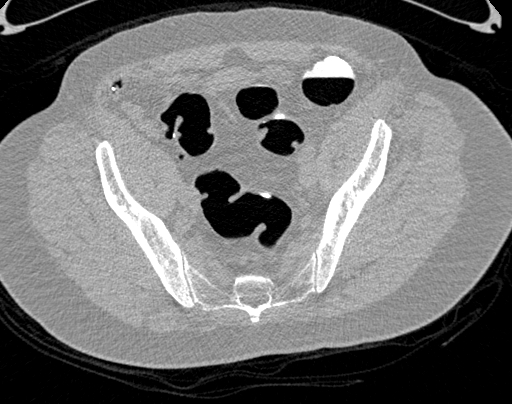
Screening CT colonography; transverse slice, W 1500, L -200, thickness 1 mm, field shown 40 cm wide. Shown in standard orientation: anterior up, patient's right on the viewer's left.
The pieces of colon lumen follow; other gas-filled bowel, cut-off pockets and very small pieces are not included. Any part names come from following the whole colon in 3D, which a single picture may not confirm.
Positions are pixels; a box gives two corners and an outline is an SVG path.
The fluid lies against the anterior wall of the bowel, so the patient is prone (face down).
The slice lies about 10 cm below the top of the iliac crests. 5 separate pieces of colon lumen.
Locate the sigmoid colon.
On the patient's right, outline M185 93L202 97L209 112V126L205 130L212 135V141L207 149L195 155L190 154L180 144L179 139L182 133L178 129L184 118L180 114L176 115L170 138L166 136L170 129L169 125L161 119L162 114L174 101Z, 2.2 cm wide, no fluid; sigmoid colon near the rectum, across the midline, outline M216 170L228 174L238 184V190L227 198L229 204L250 193L264 200L275 197L288 207L289 223L272 244L260 241V235L267 229L262 221L246 235L223 236L214 229L201 204L209 194L201 192L195 182L198 177Z, 2.6 cm wide, gas, with bright residue at its wall; near the midline, x1=236 y1=85 x2=277 y2=118, 2.4 cm wide, gas-filled, no fluid; near the midline, x1=259 y1=120 x2=303 y2=154, 2.0 cm wide, gas-filled; some tagged residue lies along the wall; on the patient's left, x1=303 y1=56 x2=353 y2=105, 3.4 cm wide, fluid fills about 40%, tagged bright, near 1470 HU, up to 19 mm deep, fluid at x1=304 y1=56 x2=353 y2=79.